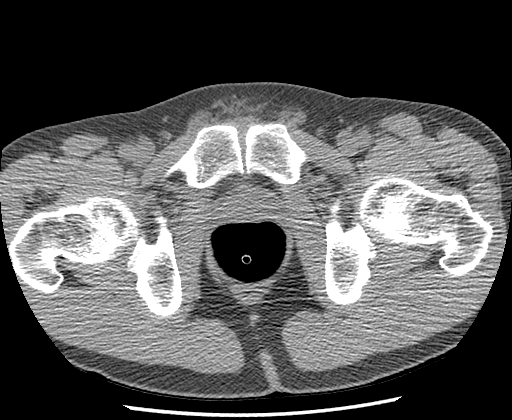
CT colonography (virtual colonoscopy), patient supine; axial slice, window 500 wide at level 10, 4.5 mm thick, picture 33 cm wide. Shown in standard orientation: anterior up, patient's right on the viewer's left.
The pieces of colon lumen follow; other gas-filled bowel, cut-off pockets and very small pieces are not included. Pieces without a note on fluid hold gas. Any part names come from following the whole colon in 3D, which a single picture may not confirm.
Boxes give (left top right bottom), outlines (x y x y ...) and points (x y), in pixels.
Level: about 18 cm below the iliac crests. Colon lumen: one piece.
| Part | Side | Place | Width |
| --- | --- | --- | --- |
| rectum | near the midline | (213 224 283 279) | 3.5 cm |
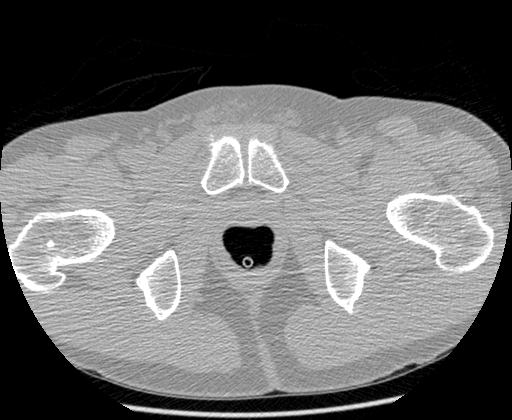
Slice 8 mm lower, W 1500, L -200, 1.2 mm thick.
Colon lumen: one piece.
| Part | Side | Place | Width |
| --- | --- | --- | --- |
| rectum | near the midline | (223 227 273 265) | 1.9 cm |
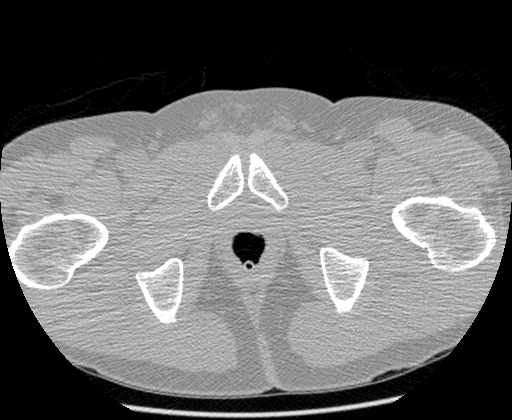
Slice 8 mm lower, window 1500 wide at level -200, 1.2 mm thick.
Colon lumen: one piece.
| Part | Side | Place | Width |
| --- | --- | --- | --- |
| rectum | near the midline | (233 233 264 263) | 1.7 cm |